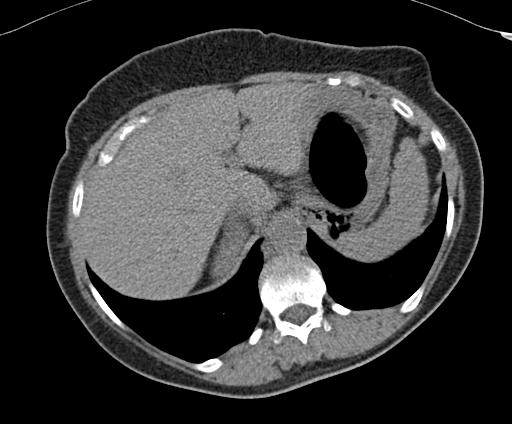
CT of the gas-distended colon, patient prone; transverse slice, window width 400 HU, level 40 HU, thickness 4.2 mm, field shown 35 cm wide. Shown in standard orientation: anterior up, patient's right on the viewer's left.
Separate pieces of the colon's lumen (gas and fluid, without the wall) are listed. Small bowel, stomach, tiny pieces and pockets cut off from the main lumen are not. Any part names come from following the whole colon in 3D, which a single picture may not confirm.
In pixels: boxes by their left, top, right and bottom edges, outlines as x,y pairs in turn, points as (x, y).
The slice lies about 14 cm above the top of the iliac crests. The open lumen of the colon shows in one place.
| Part | Side | Place | Width | Content |
| --- | --- | --- | --- | --- |
| colon | on the patient's left | (l=312, t=125, r=364, b=204) | 3.5 cm | no fluid |